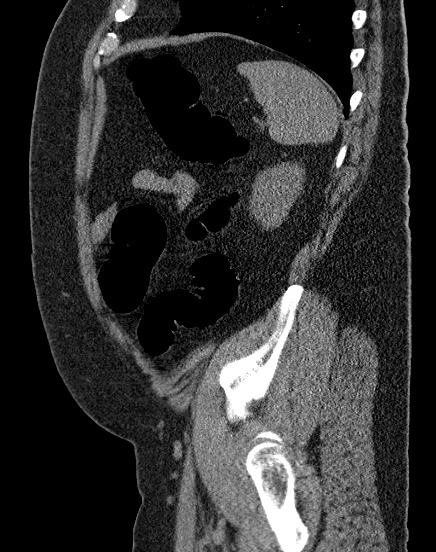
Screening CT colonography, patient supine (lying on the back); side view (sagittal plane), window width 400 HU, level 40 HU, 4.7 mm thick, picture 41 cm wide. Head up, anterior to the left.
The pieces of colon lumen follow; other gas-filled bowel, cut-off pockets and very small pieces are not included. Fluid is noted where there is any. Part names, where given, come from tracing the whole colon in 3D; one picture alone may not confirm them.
Boxes give (left top right bottom), outlines (x y x y ...) and points (x y), in pixels.
The plane lies 11 cm left of the midline. Colon lumen: 5 pieces.
1. Sigmoid colon: outline (133 206 146 206 161 218 165 240 147 270 146 287 139 302 122 311 112 307 105 298 99 276 105 264 120 263 112 256 116 248 132 248 127 241 115 241 112 236 118 215); 4.0 cm wide.
2. Descending colon near the splenic flexure: outline (165 56 182 69 179 76 189 73 197 82 197 97 187 109 198 104 204 107 209 117 207 128 213 119 228 125 233 140 243 144 239 152 219 161 202 161 199 157 183 158 169 147 150 120 141 99 143 94 138 94 134 87 145 71 134 77 129 72 138 61); 4.4 cm wide.
3. Descending colon near the sigmoid colon: outline (213 256 226 262 225 270 231 270 238 282 226 309 212 321 199 325 185 325 174 317 175 329 168 328 172 336 169 344 161 351 149 350 138 329 148 306 160 295 173 291 184 291 198 300 207 298 201 292 206 287 194 282 197 277 194 269 200 261); 2.8 cm wide.
4. Descending colon: (192 223 203 235); 0.9 cm wide.
5. Descending colon: outline (216 210 221 212 223 214 223 217 221 221 216 223 217 225 211 226 207 224 207 218 210 217); 1.1 cm wide.